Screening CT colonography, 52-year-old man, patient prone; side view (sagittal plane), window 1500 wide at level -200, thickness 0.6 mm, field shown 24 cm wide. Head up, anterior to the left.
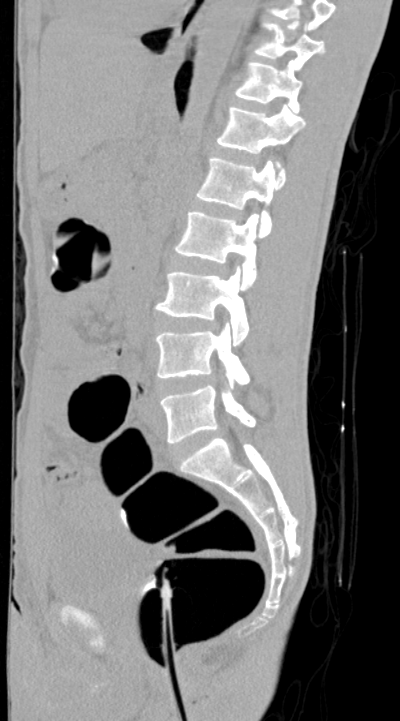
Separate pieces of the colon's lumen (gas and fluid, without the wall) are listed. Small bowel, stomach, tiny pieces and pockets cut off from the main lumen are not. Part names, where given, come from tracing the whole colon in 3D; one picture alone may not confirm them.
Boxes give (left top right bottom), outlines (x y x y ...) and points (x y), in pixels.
The plane lies 1 cm left of the midline. 7 separate pieces of colon lumen.
Transverse colon at outline (69 219 81 220 87 226 103 233 109 249 100 251 95 244 90 259 90 278 80 279 75 287 64 291 52 282 52 276 61 269 60 261 55 264 52 253 56 253 78 232 59 231 61 224): 2.0 cm wide, a little fluid, tagged bright, near 390 HU, up to 4 mm deep, fluid at (52 252 58 264). Sigmoid colon at (69 375 129 441): 3.4 cm wide, filled with gas. Sigmoid colon at (101 429 151 494): 2.8 cm wide, gas-filled, no fluid. Sigmoid colon at outline (160 472 192 482 210 494 217 505 162 539 147 541 131 530 127 511 122 505 139 486): 3.5 cm wide, gas-filled; some tagged residue lies along the wall. Rectum at (140 589 163 665): 1.3 cm wide, gas, with bright residue at its wall. Rectum at (156 558 263 648): 4.4 cm wide, gas, with bright residue at its wall. Upper rectum or lowest sigmoid colon at outline (223 511 232 512 245 525 253 541 253 551 203 548 194 552 177 552 177 546 173 541 168 544 182 533 210 522): 2.2 cm wide, filled with gas.